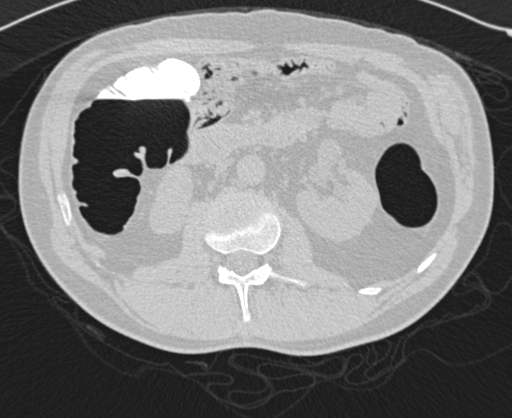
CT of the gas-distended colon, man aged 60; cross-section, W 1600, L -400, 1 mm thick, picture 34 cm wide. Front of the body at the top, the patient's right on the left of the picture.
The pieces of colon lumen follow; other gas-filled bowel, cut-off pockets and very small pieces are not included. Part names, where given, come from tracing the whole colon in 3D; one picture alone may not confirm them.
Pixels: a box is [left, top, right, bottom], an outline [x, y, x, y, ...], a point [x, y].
The fluid lies against the anterior wall of the bowel, so the patient is prone.
The slice lies about 8 cm above the iliac crests. Colon lumen: 2 pieces.
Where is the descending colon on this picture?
On the patient's left, [376, 144, 436, 226], 3.4 cm wide, no fluid.
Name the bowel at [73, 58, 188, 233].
Ascending colon near the cecum, 5.0 cm wide, 20% of it is fluid, tagged (920 HU), up to 29 mm deep, fluid at [98, 58, 187, 101].